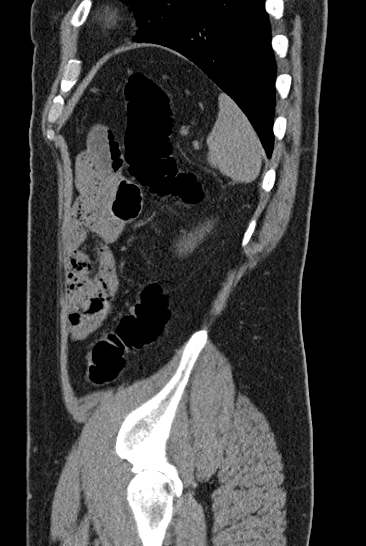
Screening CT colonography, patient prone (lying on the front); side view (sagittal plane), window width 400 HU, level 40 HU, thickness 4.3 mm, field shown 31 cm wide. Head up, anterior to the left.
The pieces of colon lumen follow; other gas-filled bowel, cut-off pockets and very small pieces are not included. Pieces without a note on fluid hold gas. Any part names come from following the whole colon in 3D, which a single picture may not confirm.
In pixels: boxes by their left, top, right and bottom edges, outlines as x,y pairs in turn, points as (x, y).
The plane lies 11 cm left of the midline. 3 separate pieces of colon lumen.
| Part | Place | Width |
| --- | --- | --- |
| junction of the sigmoid and descending colon | (l=90, t=342, r=122, b=380) | 1.9 cm |
| descending colon near the sigmoid colon | outline (152,286,158,289,156,292,158,295,165,296,164,308,168,312,166,319,161,329,149,341,143,342,139,347,131,342,127,344,118,333,119,328,126,318,139,319,137,307,142,305,144,293) | 2.4 cm |
| descending colon running into the splenic flexure | outline (140,79,148,81,163,95,170,113,165,116,170,118,170,126,164,135,167,139,163,141,169,148,159,160,171,159,174,167,161,178,166,179,174,173,174,180,181,175,178,186,190,175,194,179,187,188,198,186,195,198,174,190,160,191,130,172,132,164,127,161,125,140,129,102,136,98,127,98,126,87) | 3.3 cm |